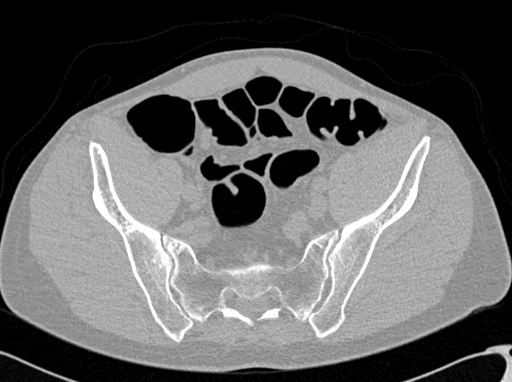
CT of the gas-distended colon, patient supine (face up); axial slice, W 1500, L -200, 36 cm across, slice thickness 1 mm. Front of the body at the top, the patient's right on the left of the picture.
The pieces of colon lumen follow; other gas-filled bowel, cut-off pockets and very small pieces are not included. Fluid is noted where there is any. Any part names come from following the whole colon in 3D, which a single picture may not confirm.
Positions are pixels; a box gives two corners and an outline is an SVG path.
Level: about 8 cm below the top of the iliac crests. 4 separate pieces of colon lumen.
Cecum, on the patient's right, at x1=127 y1=95 x2=194 y2=151: 3.8 cm wide. Sigmoid colon, near the midline, at x1=212 y1=174 x2=264 y2=225: 2.2 cm wide. Sigmoid colon, on the patient's left, at x1=270 y1=150 x2=318 y2=186: 2.0 cm wide. Sigmoid colon, on the patient's left, at outline M321 97L328 98L331 106H334L337 100H349L348 118L351 121L356 117L354 102L362 99L376 107L385 124L381 128L377 127L366 137L364 131L358 129L356 134L359 138L352 144H344L337 139L336 134L339 129L337 124L330 132L325 126L319 127L318 131L322 136L319 137L310 129L307 112Z: 1.8 cm wide.